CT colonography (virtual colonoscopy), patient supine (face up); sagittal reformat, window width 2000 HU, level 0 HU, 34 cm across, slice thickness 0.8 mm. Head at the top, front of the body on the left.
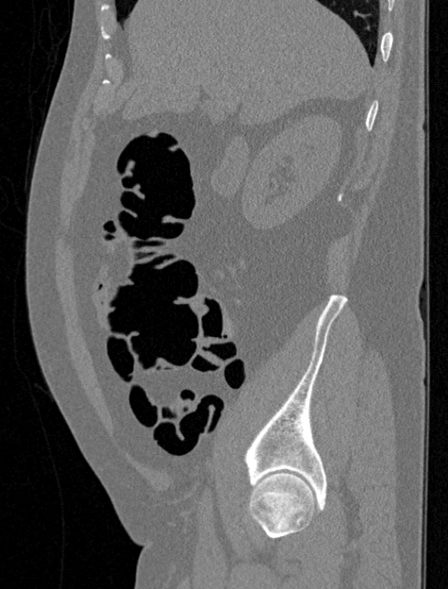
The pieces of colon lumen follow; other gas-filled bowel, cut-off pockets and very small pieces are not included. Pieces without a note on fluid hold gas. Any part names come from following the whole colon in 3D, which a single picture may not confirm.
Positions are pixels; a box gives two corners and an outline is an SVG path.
The plane lies 9 cm right of the midline. The open lumen of the colon shows in 3 places.
Cecum at x1=109 y1=255 x2=200 y2=368: 4.0 cm wide, a trace of fluid. Stretch from the right colic (hepatic) flexure to the upper cecum or lowest ascending colon at x1=118 y1=133 x2=194 y2=239: 3.8 cm wide. Upper cecum or lowest ascending colon at x1=136 y1=241 x2=159 y2=247: 0.4 cm wide.